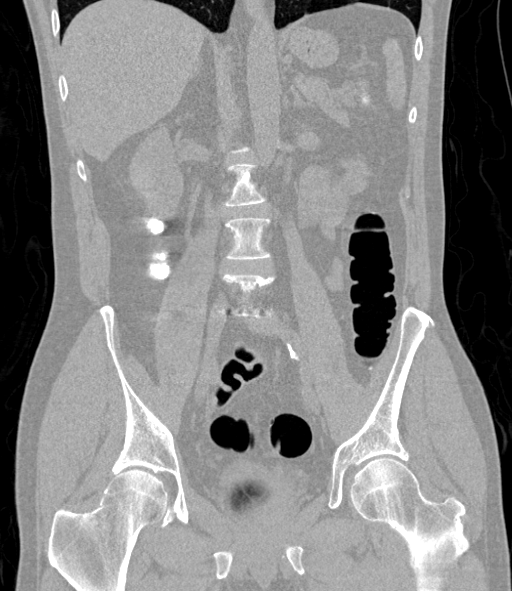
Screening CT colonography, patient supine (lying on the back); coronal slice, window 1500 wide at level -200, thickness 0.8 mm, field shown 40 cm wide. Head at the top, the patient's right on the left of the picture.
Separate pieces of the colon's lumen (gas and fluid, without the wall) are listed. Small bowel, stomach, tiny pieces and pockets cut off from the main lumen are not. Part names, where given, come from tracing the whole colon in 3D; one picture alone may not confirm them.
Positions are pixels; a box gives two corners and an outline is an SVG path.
Colon lumen: 6 pieces.
1. Ascending colon, on the patient's right: x1=146 y1=218 x2=164 y2=234; 1.1 cm wide; fluid-filled, almost no gas, tagged (1420 HU).
2. Cecum-ascending junction, on the patient's right: x1=149 y1=252 x2=170 y2=280; 1.4 cm wide; filled with fluid, tagged (1050 HU).
3. Sigmoid colon, near the midline: x1=211 y1=416 x2=249 y2=451; 2.2 cm wide; gas-filled, no fluid.
4. Sigmoid colon, on the patient's left: x1=271 y1=414 x2=311 y2=457; 2.4 cm wide; filled with gas.
5. Descending colon near the sigmoid colon, on the patient's left: x1=349 y1=231 x2=395 y2=356; 2.8 cm wide; gas-filled, no fluid.
6. Descending colon, on the patient's left: x1=356 y1=214 x2=383 y2=227; 1.1 cm wide; filled with gas.